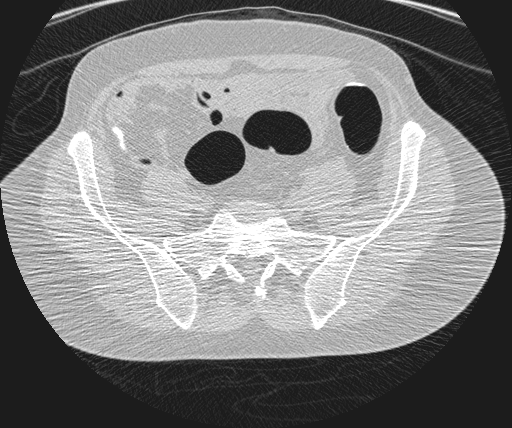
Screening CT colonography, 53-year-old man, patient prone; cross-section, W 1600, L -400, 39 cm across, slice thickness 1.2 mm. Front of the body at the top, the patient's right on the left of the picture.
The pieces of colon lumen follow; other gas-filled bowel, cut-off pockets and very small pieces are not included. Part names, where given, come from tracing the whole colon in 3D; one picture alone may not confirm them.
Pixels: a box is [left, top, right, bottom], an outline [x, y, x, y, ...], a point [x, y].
Level: about 5 cm below the iliac crests. The open lumen of the colon shows in 3 places.
| Part | Side | Place | Width | Content |
| --- | --- | --- | --- | --- |
| colon | on the patient's right | [185, 131, 244, 184] | 3.6 cm | no fluid |
| colon | near the midline | [243, 110, 310, 154] | 3.0 cm | filled with gas |
| colon | on the patient's left | [335, 82, 381, 153] | 2.9 cm | a little fluid, tagged bright, near 660 HU, up to 4 mm deep, fluid at [347, 82, 363, 86] |